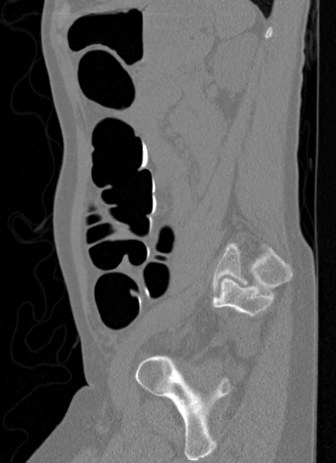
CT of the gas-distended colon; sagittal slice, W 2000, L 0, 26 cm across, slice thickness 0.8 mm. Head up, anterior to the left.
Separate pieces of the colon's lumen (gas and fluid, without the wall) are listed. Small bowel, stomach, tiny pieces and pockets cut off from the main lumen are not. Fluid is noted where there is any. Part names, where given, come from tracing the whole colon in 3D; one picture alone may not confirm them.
Pixels: a box is [left, top, right, bottom], an outline [x, y, x, y, ...], a point [x, y].
Patient supine (lying on the back): fluid settles along the back wall.
The plane lies 5 cm left of the midline. 8 separate pieces of colon lumen.
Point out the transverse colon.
[78, 50, 134, 109], 3.5 cm wide; [87, 223, 111, 243], 1.1 cm wide; [88, 215, 99, 223], 0.6 cm wide; [89, 240, 146, 269], 2.1 cm wide, gas, with bright residue at its wall; [92, 118, 156, 235], 3.7 cm wide, fluid fills about 5%, contrast-tagged, about 720 HU, fluid at [139, 145, 147, 167] and [146, 195, 156, 224].
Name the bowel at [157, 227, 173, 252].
Sigmoid colon, 1.1 cm wide.
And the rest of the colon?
Sigmoid-descending junction, [95, 272, 138, 328], 2.8 cm wide, gas, with bright residue at its wall.
Sigmoid colon, [144, 262, 168, 297], 1.9 cm wide, gas-filled; some tagged residue lies along the wall.